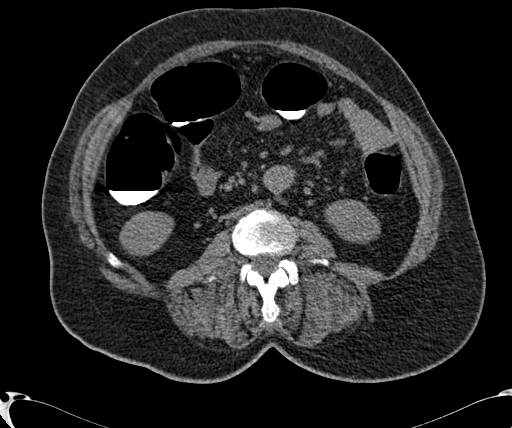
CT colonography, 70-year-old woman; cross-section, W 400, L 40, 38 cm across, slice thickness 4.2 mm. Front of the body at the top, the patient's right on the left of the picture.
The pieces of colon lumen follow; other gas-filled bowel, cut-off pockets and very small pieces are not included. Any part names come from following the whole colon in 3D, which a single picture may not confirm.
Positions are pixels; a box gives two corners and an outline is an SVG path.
The fluid lies against the posterior wall of the bowel, so the patient is supine (face up).
The slice lies about 2 cm above the top of the iliac crests. 4 separate pieces of colon lumen.
1. Ascending colon near the cecum, on the patient's right: x1=107 y1=115 x2=172 y2=204; 3.8 cm wide; fluid fills about 15%, contrast-tagged, about 910 HU, up to 12 mm deep, fluid at x1=111 y1=189 x2=156 y2=204.
2. Transverse colon, on the patient's right: x1=152 y1=64 x2=238 y2=125; 3.8 cm wide; under 5% fluid, tagged (770 HU), up to 4 mm deep, fluid at x1=173 y1=120 x2=186 y2=125.
3. Transverse colon, near the midline: x1=264 y1=64 x2=325 y2=118; 3.6 cm wide; fluid fills about 10%, contrast-tagged, about 720 HU, up to 8 mm deep, fluid at x1=277 y1=108 x2=303 y2=118.
4. Descending colon, on the patient's left: x1=366 y1=154 x2=398 y2=192; 2.1 cm wide; gas-filled, no fluid.